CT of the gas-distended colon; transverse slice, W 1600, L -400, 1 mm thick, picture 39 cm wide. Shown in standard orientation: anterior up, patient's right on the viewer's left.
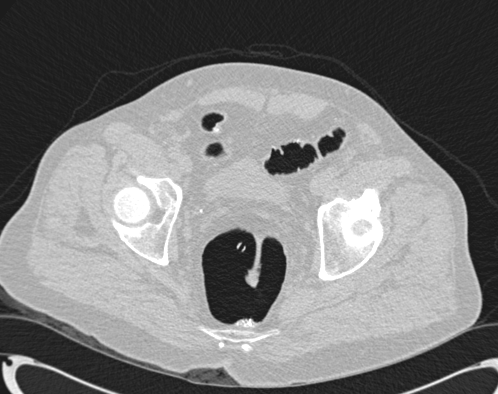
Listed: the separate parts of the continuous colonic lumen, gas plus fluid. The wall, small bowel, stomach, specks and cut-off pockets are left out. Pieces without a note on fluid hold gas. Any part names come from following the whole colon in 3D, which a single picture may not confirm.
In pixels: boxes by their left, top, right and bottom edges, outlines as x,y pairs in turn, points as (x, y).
The fluid lies against the posterior wall of the bowel, so the patient is supine (face up).
Height: about 13 cm below the iliac crests. 3 separate pieces of colon lumen.
1. Rectum: (l=202, t=230, r=285, b=326); 3.6 cm wide; under 5% fluid, tagged (250 HU), up to 8 mm deep, fluid at (l=237, t=317, r=255, b=326).
2. Sigmoid colon, near the midline: (l=265, t=143, r=316, b=173); 1.6 cm wide.
3. Sigmoid colon, on the patient's left: outline (339,129,344,134,340,137,341,141,339,142,338,147,330,151,327,151,323,155,319,148,319,142,322,138,326,136,332,138,334,136,333,132,337,132); 1.2 cm wide.